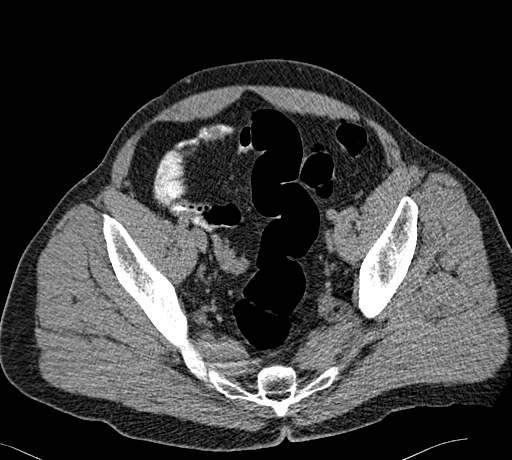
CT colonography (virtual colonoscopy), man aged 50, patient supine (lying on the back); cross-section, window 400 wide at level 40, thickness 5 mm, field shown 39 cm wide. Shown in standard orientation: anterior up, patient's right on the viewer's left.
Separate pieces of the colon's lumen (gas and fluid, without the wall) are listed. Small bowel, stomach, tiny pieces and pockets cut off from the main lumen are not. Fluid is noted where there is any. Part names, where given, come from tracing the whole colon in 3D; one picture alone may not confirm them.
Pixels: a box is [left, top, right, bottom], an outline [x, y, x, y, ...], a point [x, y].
Level: about 11 cm below the top of the iliac crests. The open lumen of the colon shows in 4 places.
| Part | Side | Place | Width |
| --- | --- | --- | --- |
| upper rectum or lowest sigmoid colon | near the midline | outline [244, 303, 247, 307, 258, 311, 271, 320, 273, 326, 276, 325, 277, 321, 282, 320, 285, 330, 279, 341, 260, 346, 255, 345, 249, 340, 240, 327, 235, 312, 237, 305] | 2.1 cm |
| sigmoid colon near the rectum | near the midline | outline [267, 112, 274, 112, 293, 125, 301, 150, 296, 176, 278, 184, 297, 184, 302, 188, 314, 204, 318, 218, 315, 237, 306, 250, 300, 255, 281, 255, 298, 266, 304, 283, 300, 297, 289, 311, 276, 310, 245, 294, 262, 270, 259, 260, 264, 233, 273, 221, 283, 218, 281, 213, 262, 213, 254, 202, 254, 168, 268, 151, 255, 146, 254, 123, 258, 115] | 3.6 cm |
| sigmoid colon | on the patient's left | [302, 155, 332, 185] | 1.9 cm |
| sigmoid colon | on the patient's left | outline [344, 124, 357, 127, 361, 129, 363, 132, 362, 138, 358, 137, 351, 142, 352, 146, 356, 149, 355, 152, 349, 149, 338, 137, 338, 130] | 1.4 cm |